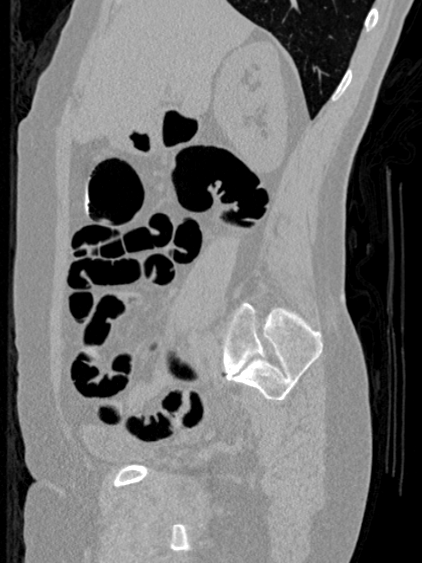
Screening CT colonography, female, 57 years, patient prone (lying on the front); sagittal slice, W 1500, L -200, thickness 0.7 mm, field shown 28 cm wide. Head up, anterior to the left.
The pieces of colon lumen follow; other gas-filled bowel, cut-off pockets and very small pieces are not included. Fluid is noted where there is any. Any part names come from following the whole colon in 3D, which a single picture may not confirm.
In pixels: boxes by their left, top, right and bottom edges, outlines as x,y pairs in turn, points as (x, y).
The plane lies 6 cm right of the midline. The open lumen of the colon shows in 3 places.
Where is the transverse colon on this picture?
(l=85, t=158, r=143, b=224), 3.6 cm wide, a little fluid, tagged bright, near 540 HU, up to 4 mm deep, fluid at (l=85, t=193, r=90, b=210).
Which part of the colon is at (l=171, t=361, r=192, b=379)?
Upper rectum or lowest sigmoid colon, 0.8 cm wide.
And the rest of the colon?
Hepatic flexure running into the ascending colon, outline (200,145,228,151,257,177,255,188,265,190,267,201,259,218,240,219,251,222,250,225,227,219,227,213,236,213,240,208,237,200,221,200,226,192,222,189,218,193,223,182,219,179,213,182,214,186,210,182,206,187,212,202,205,210,189,210,179,201,172,175,177,166,176,157,183,149), 2.8 cm wide.